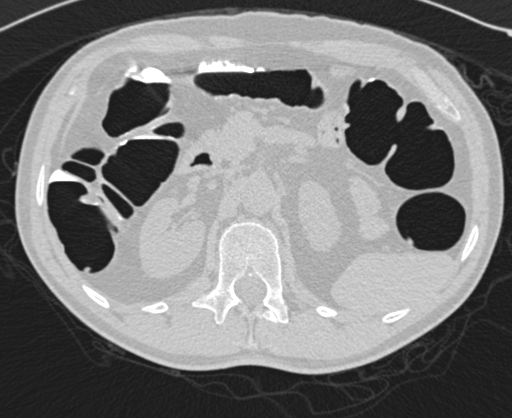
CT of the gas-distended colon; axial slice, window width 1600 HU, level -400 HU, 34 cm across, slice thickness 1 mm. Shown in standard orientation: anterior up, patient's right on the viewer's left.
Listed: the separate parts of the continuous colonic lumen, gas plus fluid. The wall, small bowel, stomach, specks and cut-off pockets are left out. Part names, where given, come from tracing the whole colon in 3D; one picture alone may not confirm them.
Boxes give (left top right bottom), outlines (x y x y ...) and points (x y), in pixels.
The fluid lies against the anterior wall of the bowel, so the patient is prone.
Level: about 12 cm above the iliac crests. The open lumen of the colon shows in 10 places.
1. Ascending colon near the right colic (hepatic) flexure, on the patient's right: outline (57 170 65 172 73 182 85 188 86 192 77 200 97 207 106 222 113 251 108 262 96 271 91 271 88 265 79 269 69 258 50 218 48 180); 3.1 cm wide; about 5% fluid, tagged bright, near 1070 HU, up to 10 mm deep, fluid at (48 170 73 184).
2. Ascending colon, on the patient's right: outline (67 162 75 162 92 169 94 172 94 178 89 181 64 169 62 166); 0.8 cm wide; no fluid.
3. Ascending colon, on the patient's right: (72 149 103 164); 1.0 cm wide; no fluid.
4. Transverse colon running into the right colic (hepatic) flexure, on the patient's right: (102 140 177 205); 3.4 cm wide; gas-filled; some tagged residue lies along the wall.
5. Transverse colon, on the patient's right: outline (133 68 138 72 148 68 162 72 169 80 167 99 156 116 112 136 103 126 110 97 131 79 127 74); 2.9 cm wide; 15% of it is fluid, contrast-tagged, about 1230 HU, up to 11 mm deep, fluid at (127 68 169 84).
6. Right colic (hepatic) flexure, on the patient's right: outline (103 185 107 186 130 206 132 212 127 217 123 216 109 199 104 192); 0.8 cm wide; gas-filled, no fluid.
7. Transverse colon near the right colic (hepatic) flexure, on the patient's right: (154 123 183 137); 0.8 cm wide; filled with gas.
8. Transverse colon, across the midline: outline (216 61 261 68 263 73 305 70 310 77 310 89 318 88 321 91 321 101 310 107 306 104 291 105 276 96 212 93 198 85 196 80 202 62 209 64); 2.2 cm wide; 15% of it is fluid, contrast-tagged, about 750 HU, up to 9 mm deep, fluid at (199 61 262 74).
9. Transverse colon, on the patient's left: outline (376 80 401 98 394 114 398 123 407 106 417 102 432 120 425 127 445 134 453 168 443 184 415 189 394 182 386 165 397 150 396 143 373 164 358 157 348 146 345 131 351 125 346 121 351 110 350 89 357 81 362 89); 3.8 cm wide; gas-filled, no fluid.
10. Descending colon, on the patient's left: (397 193 464 249); 3.7 cm wide; filled with gas.